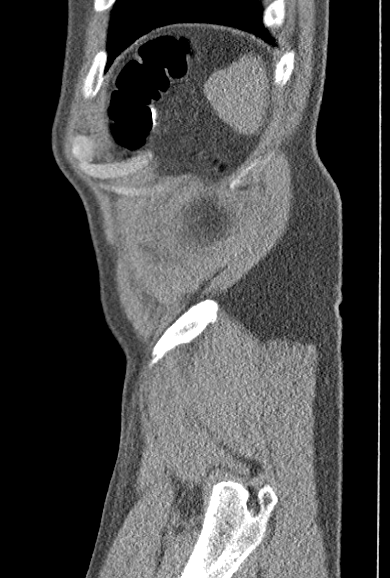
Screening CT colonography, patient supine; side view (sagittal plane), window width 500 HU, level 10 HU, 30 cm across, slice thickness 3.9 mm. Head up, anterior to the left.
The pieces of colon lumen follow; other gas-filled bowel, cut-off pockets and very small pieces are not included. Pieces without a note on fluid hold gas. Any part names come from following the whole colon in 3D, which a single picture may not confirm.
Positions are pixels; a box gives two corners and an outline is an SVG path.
The plane lies 15 cm left of the midline. Colon lumen: one piece.
1. Splenic flexure running into the transverse colon: outline M163 38L184 48V71L173 75L167 66L162 67L167 81L165 87H155L157 95L149 96L147 103L142 105L153 108L154 124L144 129L138 145L128 146L116 132L117 122L110 114L113 93L121 91L118 80L130 63L146 65L141 47Z; 2.8 cm wide; a little fluid, tagged (310 HU), up to 5 mm deep, fluid at x1=148 y1=108 x2=154 y2=125.